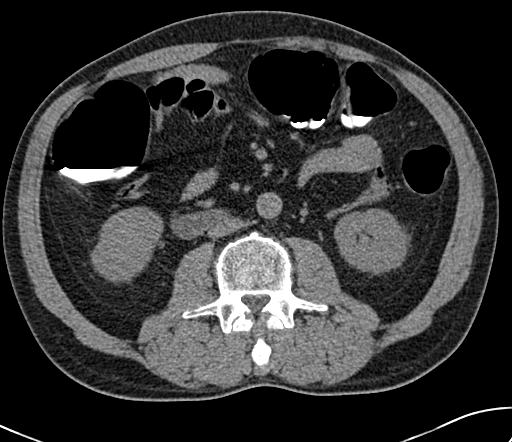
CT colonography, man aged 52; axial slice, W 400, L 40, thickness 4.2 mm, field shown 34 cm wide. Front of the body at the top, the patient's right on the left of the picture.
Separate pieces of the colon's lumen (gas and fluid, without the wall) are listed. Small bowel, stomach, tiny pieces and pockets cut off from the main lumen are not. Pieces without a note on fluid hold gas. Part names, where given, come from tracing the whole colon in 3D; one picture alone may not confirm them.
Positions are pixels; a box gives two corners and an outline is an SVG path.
Position: supine (lying on the back), as the fluid layers on the posterior side.
Height: about 6 cm above the iliac crests. The open lumen of the colon shows in 4 places.
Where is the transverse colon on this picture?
On the patient's left, x1=250 y1=51 x2=336 y2=127, 3.8 cm wide, about 5% fluid, tagged (800 HU), up to 8 mm deep, fluid at x1=292 y1=116 x2=324 y2=127; on the patient's left, outline M359 63L366 66L386 84L394 93L395 98L391 107L373 114L362 125L355 123L356 109L353 101L355 82L349 77L350 68Z, 2.3 cm wide, fluid fills about 10%, contrast-tagged, about 910 HU, up to 9 mm deep, fluid at x1=354 y1=113 x2=372 y2=125.
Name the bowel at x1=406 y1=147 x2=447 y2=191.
Descending colon, 2.5 cm wide.
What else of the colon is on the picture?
Ascending colon near the cecum, on the patient's right, x1=54 y1=83 x2=147 y2=181, 4.4 cm wide, about 10% fluid, tagged bright, near 1050 HU, up to 11 mm deep, fluid at x1=122 y1=164 x2=134 y2=173 and x1=61 y1=165 x2=111 y2=181.